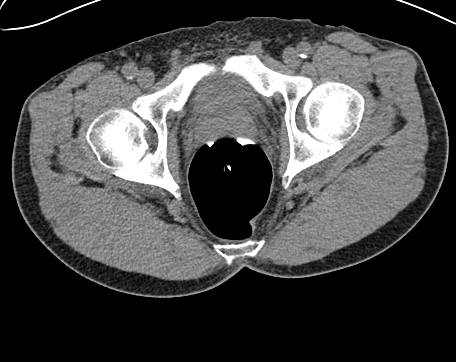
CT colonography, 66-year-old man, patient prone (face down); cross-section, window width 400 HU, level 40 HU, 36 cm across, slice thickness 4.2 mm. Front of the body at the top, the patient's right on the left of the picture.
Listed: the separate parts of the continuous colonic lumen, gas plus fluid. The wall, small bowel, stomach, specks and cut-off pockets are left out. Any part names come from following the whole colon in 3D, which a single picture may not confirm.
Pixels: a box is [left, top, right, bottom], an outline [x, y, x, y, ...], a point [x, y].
Level: about 14 cm below the iliac crests. Colon lumen: one piece.
| Part | Side | Place | Width | Content |
| --- | --- | --- | --- | --- |
| rectum | near the midline | [189, 140, 271, 238] | 6.1 cm | a little fluid, tagged bright, near 610 HU, up to 5 mm deep, fluid at [238, 140, 254, 146] |